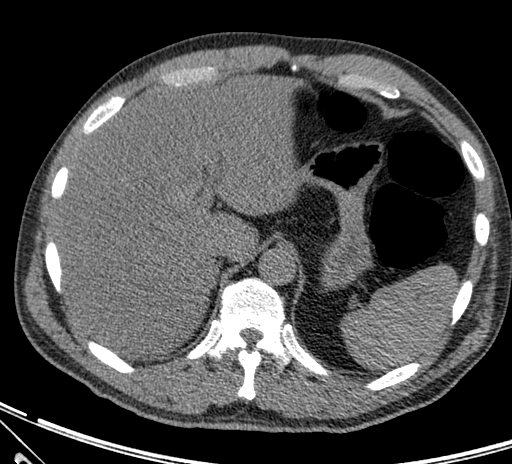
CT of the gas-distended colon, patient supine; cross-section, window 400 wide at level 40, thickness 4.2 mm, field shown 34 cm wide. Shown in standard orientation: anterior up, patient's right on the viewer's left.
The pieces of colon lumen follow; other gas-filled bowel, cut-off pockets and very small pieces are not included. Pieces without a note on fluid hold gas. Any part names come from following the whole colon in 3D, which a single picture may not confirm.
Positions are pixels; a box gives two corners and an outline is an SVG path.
The slice lies about 18 cm above the iliac crests. Colon lumen: 3 pieces.
Transverse colon, on the patient's left, at x1=327 y1=95 x2=361 y2=126: 1.9 cm wide. Descending colon near the left colic (splenic) flexure, on the patient's left, at x1=372 y1=186 x2=443 y2=266: 3.7 cm wide. Left colic (splenic) flexure, on the patient's left, at x1=390 y1=134 x2=462 y2=194: 3.6 cm wide.
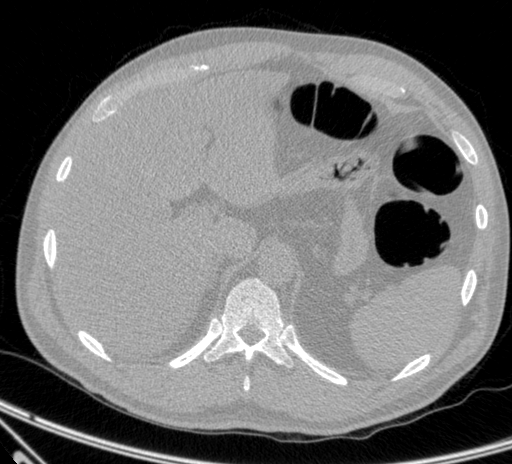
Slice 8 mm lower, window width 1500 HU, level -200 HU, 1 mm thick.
Colon lumen: 5 pieces.
Transverse colon, on the patient's left, at x1=291 y1=85 x2=314 y2=124: 1.5 cm wide. Transverse colon, on the patient's left, at x1=314 y1=82 x2=370 y2=138: 2.9 cm wide. Transverse colon, on the patient's left, at x1=359 y1=116 x2=375 y2=137: 0.5 cm wide. Descending colon near the left colic (splenic) flexure, on the patient's left, at x1=375 y1=201 x2=449 y2=265: 3.9 cm wide. Left colic (splenic) flexure, on the patient's left, at x1=393 y1=136 x2=461 y2=194: 3.0 cm wide.
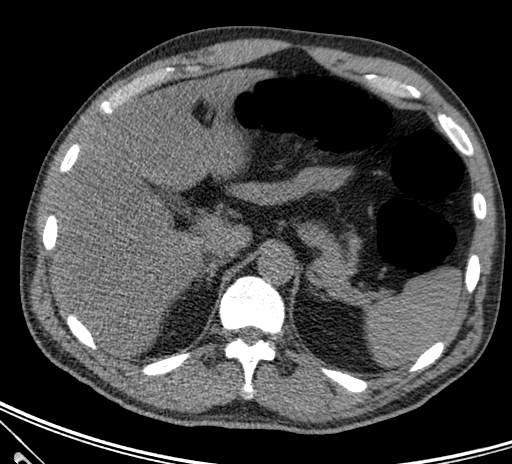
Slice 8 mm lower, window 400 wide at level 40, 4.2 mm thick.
5 separate pieces of colon lumen.
Transverse colon near the hepatic flexure, near the midline, at x1=239 y1=98 x2=255 y2=122: 0.9 cm wide. Transverse colon, near the midline, at x1=255 y1=82 x2=289 y2=128: 2.1 cm wide. Transverse colon, on the patient's left, at x1=293 y1=76 x2=389 y2=149: 3.8 cm wide. Descending colon near the left colic (splenic) flexure, on the patient's left, at x1=380 y1=201 x2=453 y2=269: 3.4 cm wide. Transverse colon near the left colic (splenic) flexure, on the patient's left, at x1=393 y1=132 x2=461 y2=196: 4.0 cm wide.